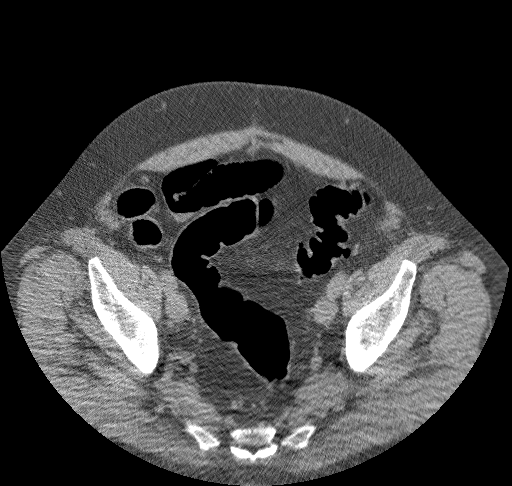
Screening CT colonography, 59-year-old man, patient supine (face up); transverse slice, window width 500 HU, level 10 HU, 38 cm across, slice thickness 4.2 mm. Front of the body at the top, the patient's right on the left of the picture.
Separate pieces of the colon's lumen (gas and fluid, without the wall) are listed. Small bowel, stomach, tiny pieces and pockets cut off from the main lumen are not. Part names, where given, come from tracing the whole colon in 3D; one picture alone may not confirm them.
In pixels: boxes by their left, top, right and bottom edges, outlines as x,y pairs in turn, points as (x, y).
Height: about 11 cm below the iliac crests. 3 separate pieces of colon lumen.
1. Colon, near the midline: outline (246,200,253,205,252,229,231,243,219,239,214,252,200,252,198,257,206,261,206,270,215,270,216,291,223,289,239,296,242,303,258,305,281,320,288,354,282,368,285,373,270,378,244,356,235,338,222,337,208,323,195,292,173,266,176,245,189,226,214,210); 3.5 cm wide; gas only.
2. Colon, near the midline: (l=260, t=202, r=271, b=220); 0.7 cm wide; gas only.
3. Colon, on the patient's left: outline (328,187,346,192,354,202,358,193,360,206,358,205,354,212,349,210,345,215,335,212,331,216,333,224,345,234,344,240,336,240,334,245,343,251,348,250,347,256,341,251,338,255,330,255,327,259,330,264,325,271,316,272,312,269,309,274,299,263,298,255,300,250,304,250,305,256,310,260,315,252,311,247,311,241,314,239,319,244,324,242,318,233,323,234,325,229,316,223,310,202,313,198,319,197,319,190); 1.9 cm wide; gas-filled, no fluid.
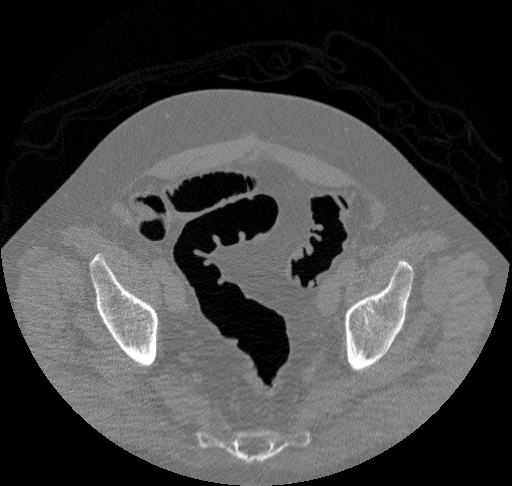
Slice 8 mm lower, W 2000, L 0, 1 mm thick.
The open lumen of the colon shows in 2 places.
1. Colon, near the midline: outline (258,195,271,197,277,207,267,230,256,232,249,239,243,230,238,230,238,240,225,245,212,233,214,248,208,253,194,248,192,253,205,259,203,266,212,264,218,269,219,286,224,282,236,285,246,299,281,316,288,352,269,384,258,374,250,354,238,346,239,339,222,334,202,311,194,286,174,257,174,246,188,222,242,199,251,201); 3.5 cm wide; gas only.
2. Colon, on the patient's left: outline (326,196,331,197,339,209,337,219,342,224,346,236,340,244,341,250,332,257,328,268,309,279,305,286,302,285,297,273,293,275,292,261,297,263,302,259,305,255,304,249,307,256,313,253,311,237,317,242,322,240,322,236,314,231,320,232,324,226,319,222,316,223,313,218,311,202,314,198); 1.8 cm wide; filled with gas.
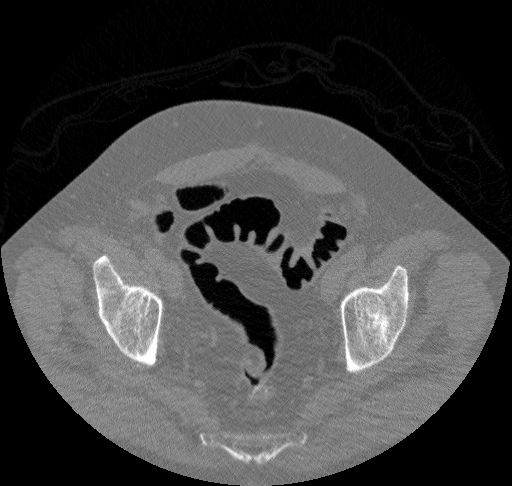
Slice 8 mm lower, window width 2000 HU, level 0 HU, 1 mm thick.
Colon lumen: 6 pieces.
1. Colon, near the midline: outline (183,251,198,255,193,261,196,265,207,263,214,266,217,271,214,280,217,283,222,280,230,282,251,303,265,308,274,336,271,343,273,356,267,368,264,350,250,341,243,323,222,312,203,295,192,275,192,264,182,256); 2.0 cm wide; filled with gas.
2. Colon, on the patient's right: (l=186, t=222, r=207, b=247); 1.4 cm wide; no fluid.
3. Colon, near the midline: outline (256,197,270,200,279,215,277,223,270,228,262,243,255,243,257,233,253,229,247,232,245,240,241,240,241,227,236,222,232,225,233,239,227,241,219,239,212,227,204,221,206,217,219,212,222,205,228,205,236,199,242,201); 2.4 cm wide; no fluid.
4. Colon, near the midline: (l=269, t=235, r=282, b=250); 0.5 cm wide; filled with gas.
5. Colon, on the patient's left: outline (289,248,292,250,288,258,289,259,287,262,287,266,289,268,294,268,297,265,297,262,300,258,302,258,305,264,311,270,312,274,308,280,302,277,299,281,300,287,298,288,293,288,289,286,287,284,286,278,283,275,283,268,281,266,283,261,282,260,285,252); 1.2 cm wide; filled with gas.
6. Colon, on the patient's left: outline (327,222,343,227,345,229,345,235,342,239,336,238,334,240,337,249,335,251,329,249,327,251,330,256,328,258,325,260,320,256,317,256,315,258,319,262,317,266,312,253,314,251,314,245,316,244,316,241,324,238,325,235,322,232,322,229,324,226,326,226); 1.2 cm wide; filled with gas.